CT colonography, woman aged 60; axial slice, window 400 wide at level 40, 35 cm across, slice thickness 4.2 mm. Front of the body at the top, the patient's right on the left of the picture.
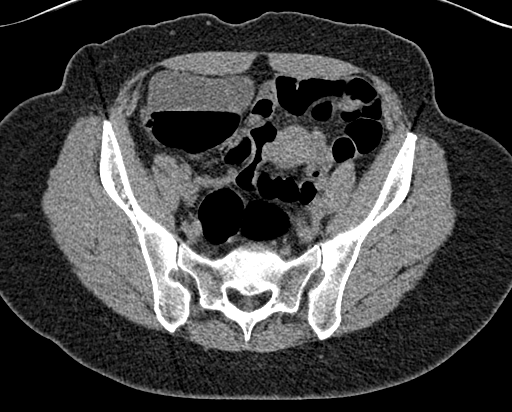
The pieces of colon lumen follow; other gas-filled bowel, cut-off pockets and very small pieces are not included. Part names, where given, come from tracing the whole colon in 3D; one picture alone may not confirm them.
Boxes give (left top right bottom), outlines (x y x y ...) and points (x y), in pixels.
Position: prone, as the fluid layers on the front side.
The slice lies about 5 cm below the top of the iliac crests. The open lumen of the colon shows in 3 places.
| Part | Side | Place | Width | Content |
| --- | --- | --- | --- | --- |
| colonic loop | on the patient's right | (152 88 237 151) | 3.5 cm | fluid fills about 40%, untagged (40 HU), up to 18 mm deep, fluid at (152 88 237 113) |
| colonic loop | near the midline | (199 190 240 240) | 2.5 cm | no fluid |
| colonic loop | near the midline | (244 205 284 236) | 2.1 cm | gas only |